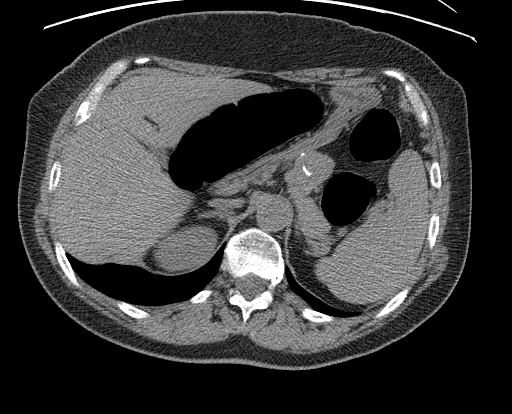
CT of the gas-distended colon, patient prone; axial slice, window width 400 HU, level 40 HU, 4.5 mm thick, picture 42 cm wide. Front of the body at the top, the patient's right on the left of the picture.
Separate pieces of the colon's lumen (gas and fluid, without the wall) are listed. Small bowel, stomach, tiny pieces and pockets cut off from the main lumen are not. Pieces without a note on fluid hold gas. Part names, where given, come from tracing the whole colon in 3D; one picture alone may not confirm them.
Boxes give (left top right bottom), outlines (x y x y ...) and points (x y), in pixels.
Height: about 12 cm above the top of the iliac crests. 3 separate pieces of colon lumen.
| Part | Side | Place | Width |
| --- | --- | --- | --- |
| transverse colon running into the right colic (hepatic) flexure | across the midline | outline (293 90 309 92 319 101 321 114 313 125 215 179 207 180 199 173 198 184 194 186 178 182 172 172 175 154 198 123 223 107 237 108 247 98) | 4.8 cm |
| descending colon | on the patient's left | (323 173 367 224) | 3.3 cm |
| transverse colon | on the patient's left | (350 111 398 160) | 3.4 cm |